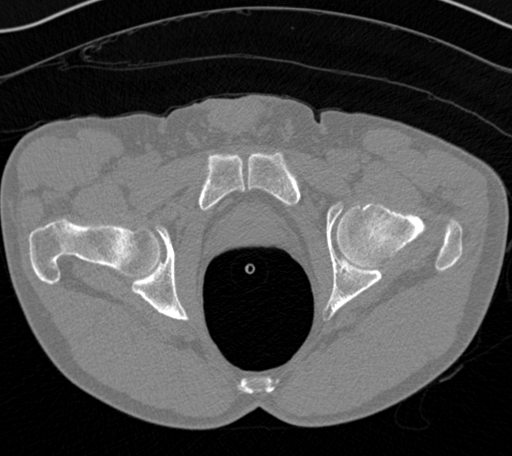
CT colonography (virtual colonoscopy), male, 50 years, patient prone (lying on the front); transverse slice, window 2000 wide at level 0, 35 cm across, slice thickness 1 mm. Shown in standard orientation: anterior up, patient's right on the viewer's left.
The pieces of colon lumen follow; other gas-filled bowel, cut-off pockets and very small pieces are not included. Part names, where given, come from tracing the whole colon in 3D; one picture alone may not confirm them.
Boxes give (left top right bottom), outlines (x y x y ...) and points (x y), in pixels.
Height: about 16 cm below the iliac crests. Colon lumen: one piece.
1. Rectum, across the midline: (203 247 313 370); 7.4 cm wide; filled with gas.